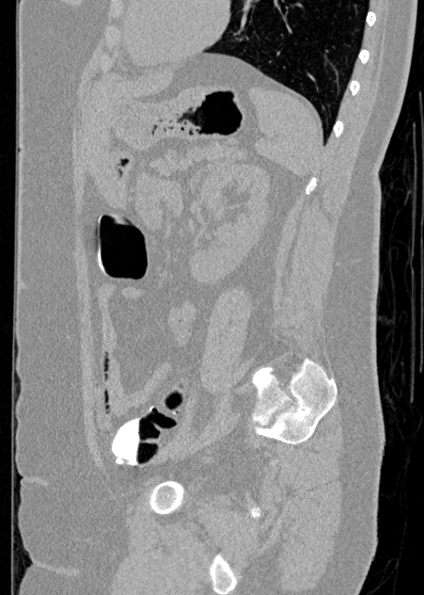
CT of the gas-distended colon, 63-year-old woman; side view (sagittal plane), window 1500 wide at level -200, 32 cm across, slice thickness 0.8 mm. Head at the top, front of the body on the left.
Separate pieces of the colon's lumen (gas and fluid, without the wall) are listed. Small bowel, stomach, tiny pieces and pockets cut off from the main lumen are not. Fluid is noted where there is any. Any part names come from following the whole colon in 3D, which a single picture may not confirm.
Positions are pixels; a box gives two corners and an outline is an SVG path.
Patient prone: fluid settles along the front wall.
The plane lies 5 cm left of the midline. Colon lumen: 3 pieces.
1. Transverse colon: x1=100 y1=215 x2=146 y2=278; 3.3 cm wide; gas, with bright residue at its wall.
2. Sigmoid colon: outline M153 408L159 414L173 420L175 424L170 427H162L151 420L153 427L158 431L157 436L140 438L138 443L156 445L151 456L146 461L135 464L119 459L112 450L113 440L117 432L131 420L145 419L150 414L153 415Z; 2.1 cm wide; fluid fills about 55%, tagged (1080 HU), up to 22 mm deep, fluid at x1=112 y1=418 x2=141 y2=464.
3. Sigmoid colon near the descending colon: x1=166 y1=393 x2=181 y2=408; 0.8 cm wide.